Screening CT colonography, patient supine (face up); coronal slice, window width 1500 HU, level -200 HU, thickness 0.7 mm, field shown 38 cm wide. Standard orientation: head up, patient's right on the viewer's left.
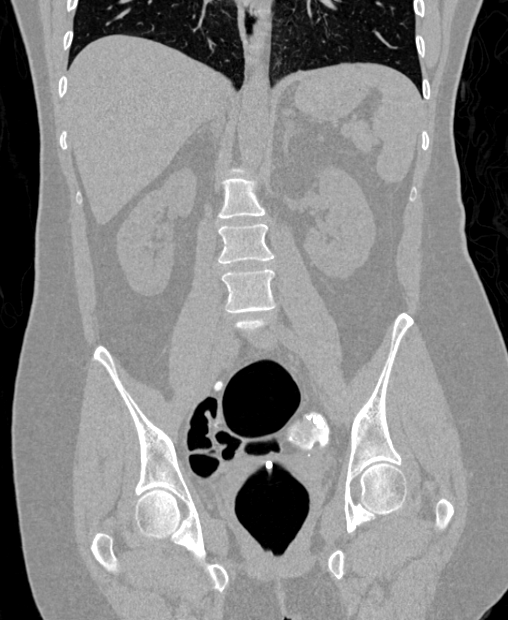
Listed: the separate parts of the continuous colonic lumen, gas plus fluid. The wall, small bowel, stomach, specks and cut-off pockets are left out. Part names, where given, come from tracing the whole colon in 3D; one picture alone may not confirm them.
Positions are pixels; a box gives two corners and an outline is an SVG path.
The open lumen of the colon shows in 3 places.
1. Sigmoid colon near the rectum, near the midline: x1=223 y1=360 x2=299 y2=437; 5.1 cm wide; filled with gas.
2. Rectum: x1=235 y1=463 x2=308 y2=554; 4.8 cm wide; gas, with bright residue at its wall.
3. Sigmoid colon, on the patient's left: outline M313 414L321 415L324 418V421L329 428L328 442L322 444L318 441V437L316 435L312 437L308 433H302L292 441L289 440L287 438V431L289 427L296 422H302L306 415Z; 1.6 cm wide; filled with fluid, tagged bright, near 540 HU.